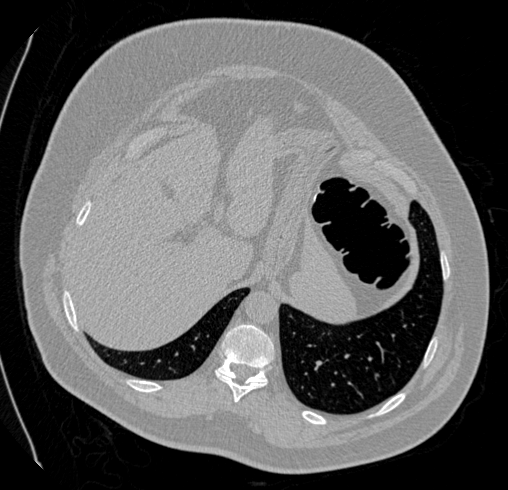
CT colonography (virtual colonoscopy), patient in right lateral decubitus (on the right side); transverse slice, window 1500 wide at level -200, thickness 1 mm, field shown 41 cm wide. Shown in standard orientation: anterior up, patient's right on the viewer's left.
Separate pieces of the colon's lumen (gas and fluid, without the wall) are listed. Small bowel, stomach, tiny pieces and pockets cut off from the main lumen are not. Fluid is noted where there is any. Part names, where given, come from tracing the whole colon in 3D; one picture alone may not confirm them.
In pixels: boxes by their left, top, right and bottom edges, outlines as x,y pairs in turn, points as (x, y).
The slice lies about 18 cm above the top of the iliac crests. Colon lumen: one piece.
Splenic flexure, on the patient's left, at outline (332,178,342,178,354,185,348,188,350,192,358,187,364,189,368,198,360,207,374,200,386,213,383,217,387,220,380,225,388,224,388,229,394,224,402,231,403,237,398,241,406,240,408,252,404,257,409,262,392,285,379,288,376,285,380,275,369,283,348,270,343,257,349,251,342,252,343,247,337,250,323,233,322,227,331,221,315,220,312,207,317,195,325,192,320,185): 4.2 cm wide.